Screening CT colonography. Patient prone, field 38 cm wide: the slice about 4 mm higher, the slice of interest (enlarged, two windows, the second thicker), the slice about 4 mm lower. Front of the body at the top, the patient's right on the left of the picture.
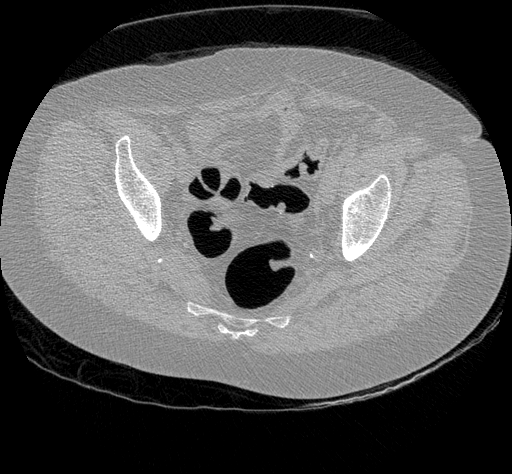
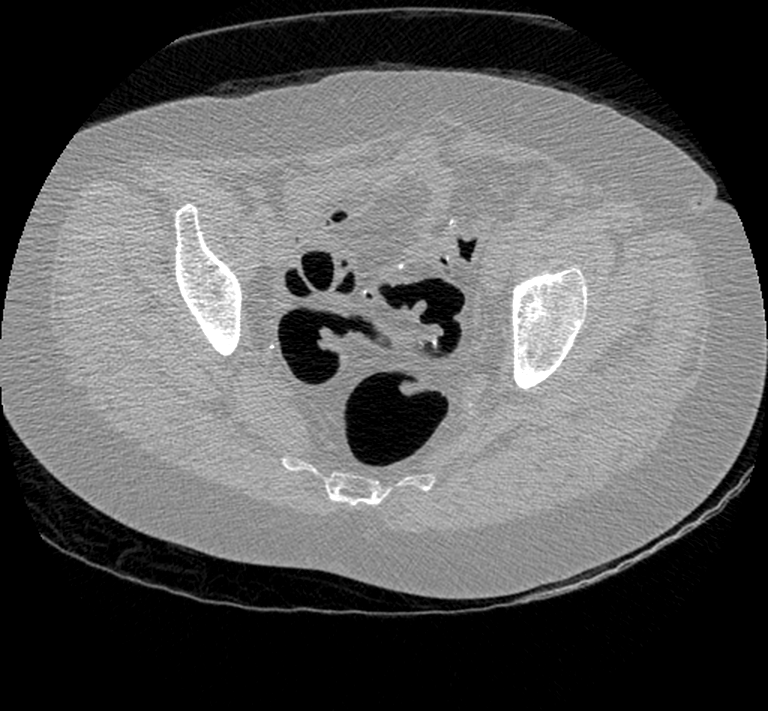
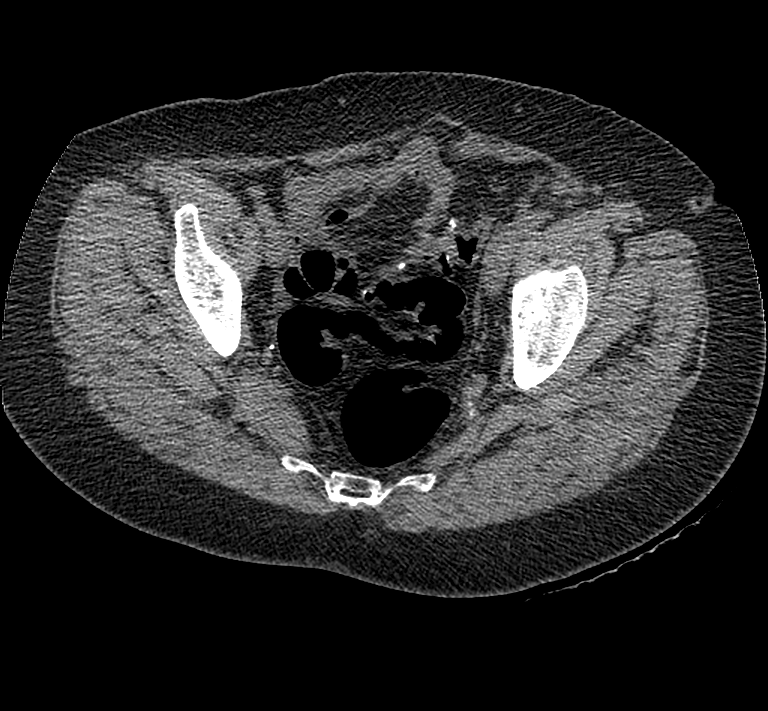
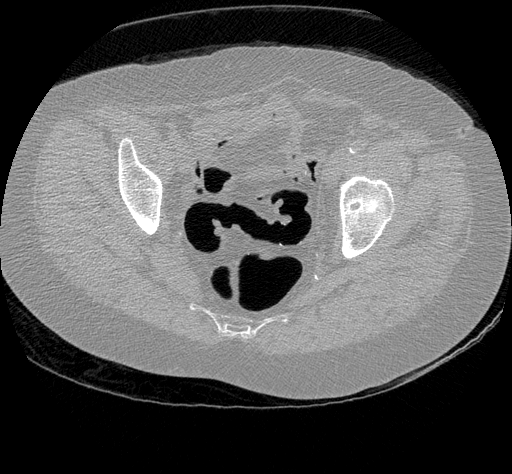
The slice lies about 10 cm below the top of the iliac crests.
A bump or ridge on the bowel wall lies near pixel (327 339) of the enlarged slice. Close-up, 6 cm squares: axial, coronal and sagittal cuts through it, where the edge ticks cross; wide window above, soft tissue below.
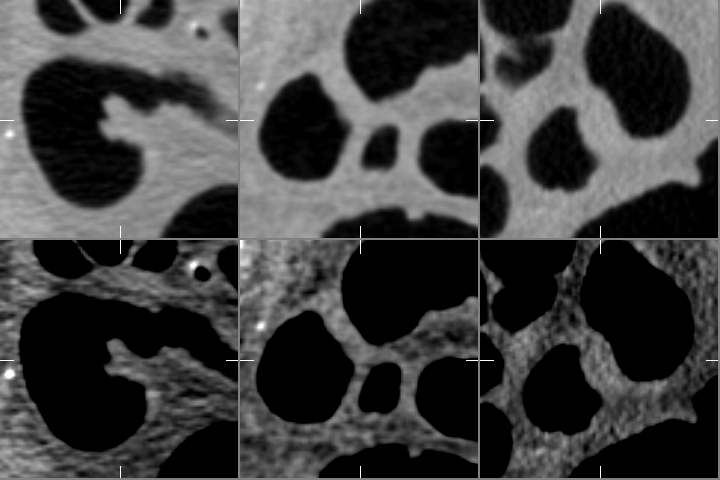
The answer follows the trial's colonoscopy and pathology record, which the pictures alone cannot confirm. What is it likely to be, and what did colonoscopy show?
No polyp was recorded on CT colonography or optical colonoscopy, so a look-alike is likely.